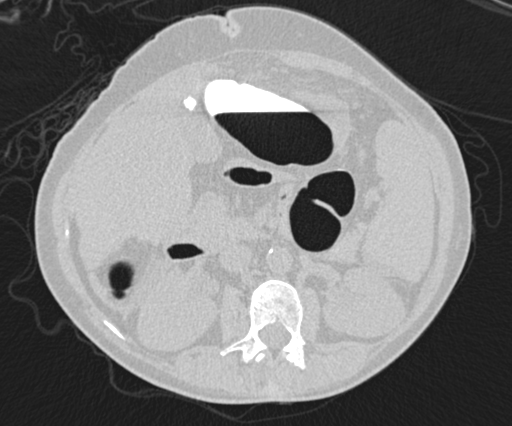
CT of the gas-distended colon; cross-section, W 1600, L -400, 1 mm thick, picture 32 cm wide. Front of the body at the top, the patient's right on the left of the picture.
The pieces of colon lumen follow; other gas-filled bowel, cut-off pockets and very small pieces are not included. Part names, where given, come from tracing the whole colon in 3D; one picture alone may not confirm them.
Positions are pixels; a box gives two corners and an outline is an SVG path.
Position: prone (face down), as the fluid layers on the front side.
Level: about 8 cm above the iliac crests. The open lumen of the colon shows in 3 places.
Colonic loop, on the patient's right, at x1=110 y1=264 x2=131 y2=297: 1.3 cm wide, no fluid. Colonic loop, across the midline, at x1=210 y1=80 x2=331 y2=164: 4.0 cm wide, fluid fills about 35%, contrast-tagged, about 1040 HU, up to 22 mm deep, fluid at x1=210 y1=80 x2=307 y2=115. Colonic loop, on the patient's left, at x1=290 y1=172 x2=353 y2=250: 2.7 cm wide, no fluid.